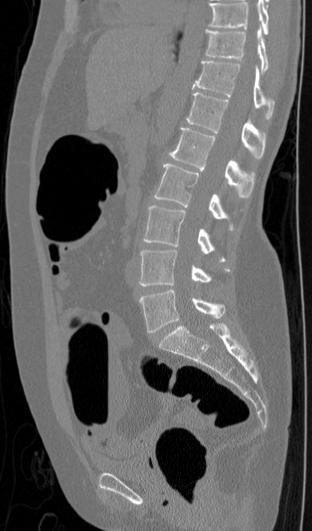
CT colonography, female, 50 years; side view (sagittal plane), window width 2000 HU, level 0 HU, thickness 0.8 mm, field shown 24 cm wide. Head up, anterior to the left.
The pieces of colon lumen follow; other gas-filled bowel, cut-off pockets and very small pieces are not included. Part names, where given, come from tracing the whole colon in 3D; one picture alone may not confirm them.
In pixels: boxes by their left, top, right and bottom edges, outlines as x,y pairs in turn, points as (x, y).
The fluid lies against the posterior wall of the bowel, so the patient is supine (face up).
The plane lies in the midline. Colon lumen: 5 pieces.
1. Transverse colon running into the right colic (hepatic) flexure: (l=37, t=135, r=117, b=240); 5.2 cm wide; no fluid.
2. Cecum: (l=67, t=324, r=130, b=424); 4.6 cm wide; 35% of it is fluid, not tagged, about 20 HU, up to 20 mm deep, fluid at (l=105, t=331, r=130, b=422).
3. Sigmoid colon: (l=143, t=359, r=171, b=391); 1.7 cm wide; no fluid.
4. Rectum: (l=156, t=429, r=205, b=502); 3.6 cm wide; no fluid.
5. Upper rectum or lowest sigmoid colon: outline (183,366,192,366,201,370,216,384,225,387,243,401,248,409,244,420,219,427,215,425,218,413,215,410,208,413,202,411,198,407,200,398,192,401,191,393,182,396,172,393,178,377,178,369); 2.1 cm wide; gas-filled, no fluid.